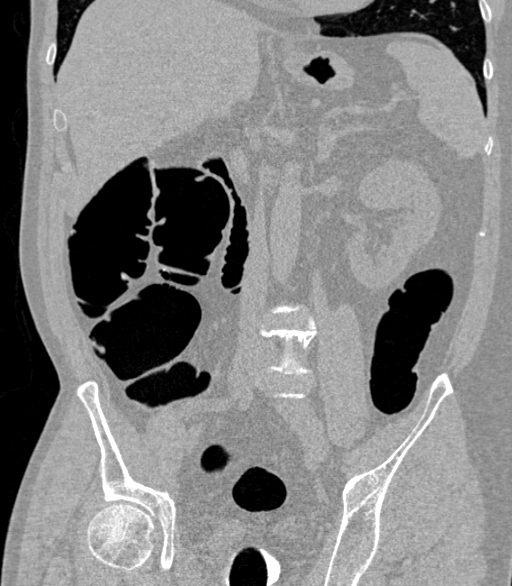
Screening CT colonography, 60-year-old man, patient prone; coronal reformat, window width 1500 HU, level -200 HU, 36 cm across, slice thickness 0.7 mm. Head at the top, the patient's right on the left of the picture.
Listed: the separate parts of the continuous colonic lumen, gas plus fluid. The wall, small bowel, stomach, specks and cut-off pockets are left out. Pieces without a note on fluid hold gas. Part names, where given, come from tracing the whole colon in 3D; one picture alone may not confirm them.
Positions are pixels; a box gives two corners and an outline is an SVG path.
The open lumen of the colon shows in 9 places.
1. Colonic loop, on the patient's right: outline M143 157L146 161L142 166L148 172L151 186L150 206L145 214L150 225L144 226L148 230L146 235L134 236L148 244L145 258L136 259L145 264L144 270L136 277L121 271L119 276L127 282L126 289L104 305L99 316L91 317L79 303H89L74 289L68 241L77 233L73 227L94 196L113 176Z; 4.4 cm wide.
2. Colonic loop, on the patient's right: outline M152 284H167L193 296L199 305L200 319L177 355L123 380L96 353L95 350L104 355L106 348L90 335L98 323L111 320L113 311L140 300L139 293Z; 4.9 cm wide.
3. Colonic loop, on the patient's right: outline M182 361L194 368L195 378L203 372L209 375L205 389L194 395L181 396L156 405L130 398L127 394L126 390L130 385L150 375L162 373L163 370L167 373L174 365Z; 2.2 cm wide.
4. Colonic loop, on the patient's right: x1=153 y1=168 x2=228 y2=274; 4.3 cm wide.
5. Colonic loop, on the patient's right: x1=160 y1=271 x2=198 y2=284; 0.7 cm wide.
6. Colonic loop: x1=201 y1=446 x2=227 y2=469; 1.5 cm wide.
7. Rectum, near the midline: x1=230 y1=548 x2=281 y2=585; 2.5 cm wide; about 25% fluid, contrast-tagged, about 1160 HU, fluid at x1=262 y1=552 x2=281 y2=582.
8. Colonic loop, near the midline: x1=233 y1=467 x2=285 y2=511; 2.9 cm wide.
9. Colonic loop, on the patient's left: outline M432 269L450 278V300L430 324L410 368L416 376L410 401L400 410L387 413L374 404L370 386L377 329L390 310L392 294L397 290L406 292L404 285L410 277Z; 3.5 cm wide.